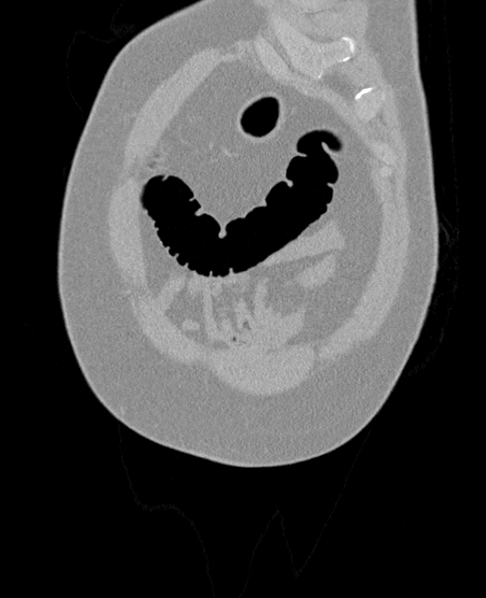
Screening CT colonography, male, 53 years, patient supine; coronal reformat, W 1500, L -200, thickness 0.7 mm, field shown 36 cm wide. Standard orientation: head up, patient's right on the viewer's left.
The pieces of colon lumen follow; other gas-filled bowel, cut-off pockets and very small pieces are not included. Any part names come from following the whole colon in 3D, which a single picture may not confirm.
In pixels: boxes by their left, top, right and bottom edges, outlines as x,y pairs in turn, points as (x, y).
One piece of colon lumen.
Transverse colon, across the midline, at outline (313,131,330,133,339,144,320,142,337,172,334,182,326,183,332,190,324,212,244,270,229,267,214,275,211,269,206,275,189,268,188,261,179,263,179,253,172,255,163,244,143,204,153,177,177,177,192,193,188,200,199,204,193,214,212,217,223,239,232,220,267,206,274,186,293,186,287,169,294,157,307,156,297,145): 3.4 cm wide, filled with gas.